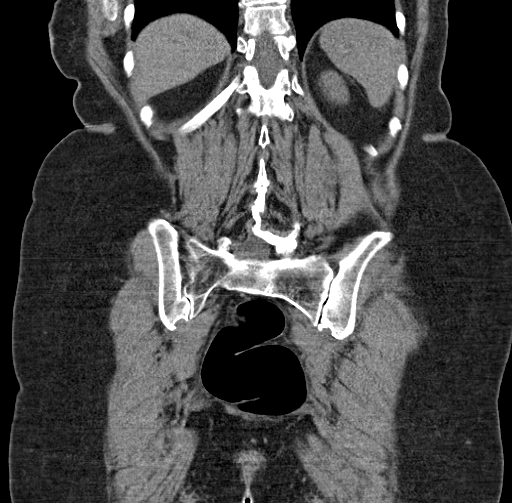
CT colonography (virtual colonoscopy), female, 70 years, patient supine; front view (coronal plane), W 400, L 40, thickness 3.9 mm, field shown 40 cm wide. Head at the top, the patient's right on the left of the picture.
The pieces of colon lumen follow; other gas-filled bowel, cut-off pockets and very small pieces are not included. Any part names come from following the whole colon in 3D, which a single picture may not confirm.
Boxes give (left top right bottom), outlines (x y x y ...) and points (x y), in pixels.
One piece of colon lumen.
1. Colon, across the midline: outline (255 301 278 309 283 320 281 330 231 354 236 358 251 350 277 346 293 354 302 375 303 398 284 412 248 410 244 407 263 399 260 394 227 400 204 384 203 366 213 342 227 329 249 331 252 325 239 307); 4.0 cm wide; filled with gas.